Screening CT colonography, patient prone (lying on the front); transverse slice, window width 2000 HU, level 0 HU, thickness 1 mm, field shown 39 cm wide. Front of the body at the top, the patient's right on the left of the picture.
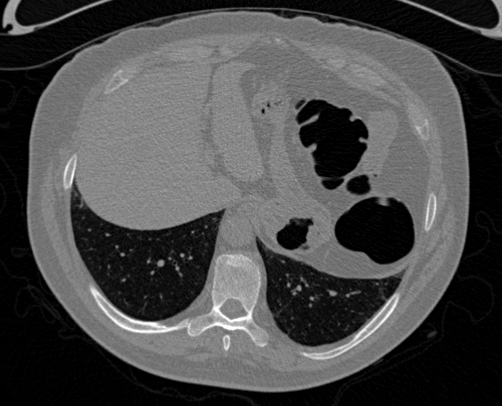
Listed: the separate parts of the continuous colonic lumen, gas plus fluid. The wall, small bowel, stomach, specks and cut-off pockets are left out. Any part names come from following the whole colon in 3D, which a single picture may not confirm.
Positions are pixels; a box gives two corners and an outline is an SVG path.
Level: about 21 cm above the iliac crests. Colon lumen: 3 pieces.
1. Transverse colon near the left colic (splenic) flexure, on the patient's left: outline M312 100L347 109L351 113L348 120H360L367 131L366 138L359 136L357 139L365 144V149L355 166L337 178L342 181L334 188L323 184L324 180L333 177L319 175L316 171L318 164L313 152L317 143L305 146L300 137V129L319 118L318 111L298 121V114Z; 3.4 cm wide; filled with gas.
2. Descending colon near the left colic (splenic) flexure, on the patient's left: x1=335 y1=198 x2=413 y2=263; 4.3 cm wide; filled with gas.
3. Left colic (splenic) flexure, on the patient's left: x1=348 y1=175 x2=369 y2=193; 1.2 cm wide; no fluid.